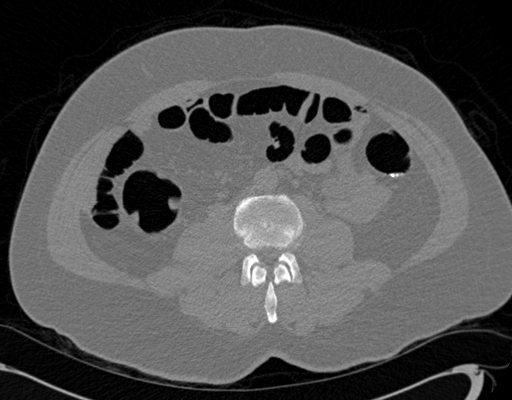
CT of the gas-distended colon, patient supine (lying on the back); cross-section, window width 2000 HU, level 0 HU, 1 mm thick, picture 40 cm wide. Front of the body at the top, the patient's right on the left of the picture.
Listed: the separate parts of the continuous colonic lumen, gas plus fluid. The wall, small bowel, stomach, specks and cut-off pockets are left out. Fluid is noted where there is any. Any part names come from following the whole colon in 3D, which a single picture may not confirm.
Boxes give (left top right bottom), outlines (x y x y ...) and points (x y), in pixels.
Level: about 3 cm above the top of the iliac crests. Colon lumen: 2 pieces.
1. Colonic loop, on the patient's right: (123 171 180 231); 3.0 cm wide.
2. Colonic loop, on the patient's left: (366 132 408 172); 2.8 cm wide; gas, with bright residue at its wall.
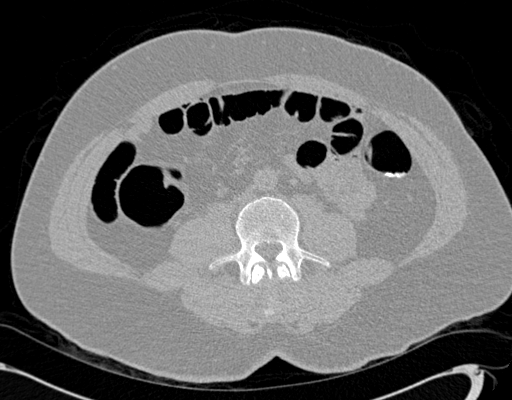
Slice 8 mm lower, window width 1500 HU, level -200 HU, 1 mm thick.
2 separate pieces of colon lumen.
1. Colonic loop, on the patient's right: (119 165 183 225); 3.6 cm wide.
2. Colonic loop, on the patient's left: (371 131 410 172); 2.6 cm wide; gas, with bright residue at its wall.
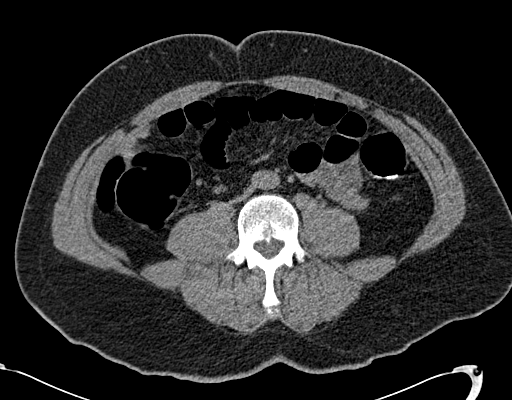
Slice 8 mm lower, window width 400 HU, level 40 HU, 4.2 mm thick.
The open lumen of the colon shows in 2 places.
1. Colonic loop, on the patient's right: (118 156 189 220); 3.5 cm wide.
2. Colonic loop, on the patient's left: (361 136 403 174); 2.8 cm wide; gas-filled; some tagged residue lies along the wall.